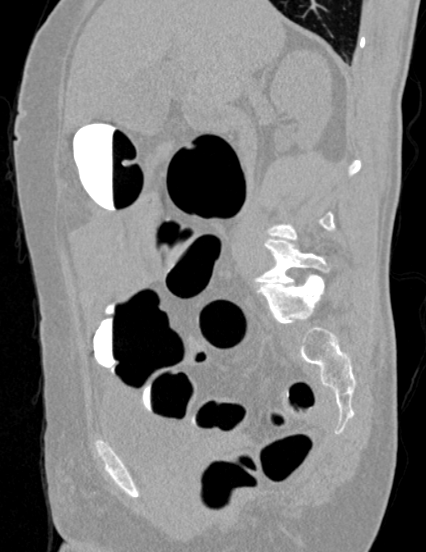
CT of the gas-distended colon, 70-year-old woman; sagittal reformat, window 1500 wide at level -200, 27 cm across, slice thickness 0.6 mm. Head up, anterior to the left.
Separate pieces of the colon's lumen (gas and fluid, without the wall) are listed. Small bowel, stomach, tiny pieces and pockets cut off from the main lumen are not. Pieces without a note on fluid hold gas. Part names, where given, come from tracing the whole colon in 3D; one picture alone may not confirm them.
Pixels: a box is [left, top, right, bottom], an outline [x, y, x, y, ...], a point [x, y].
The fluid lies against the front wall of the bowel, so the patient is prone (lying on the front).
The plane lies 3 cm right of the midline. 11 separate pieces of colon lumen.
1. Loop of colon: [73, 127, 142, 209]; 3.1 cm wide; 65% of it is fluid, tagged (1040 HU), up to 27 mm deep, fluid at [73, 127, 115, 209].
2. Loop of colon: outline [145, 289, 157, 296, 157, 308, 165, 313, 168, 327, 177, 334, 183, 352, 176, 363, 154, 369, 136, 387, 97, 361, 94, 337, 102, 321, 116, 313, 108, 312, 109, 306, 125, 304]; 4.3 cm wide; about 15% fluid, tagged bright, near 1100 HU, up to 14 mm deep, fluid at [107, 305, 115, 312] and [94, 318, 116, 373].
3. Loop of colon: [143, 373, 191, 418]; 2.5 cm wide; 10% of it is fluid, tagged bright, near 810 HU, up to 6 mm deep, fluid at [143, 387, 152, 409].
4. Loop of colon: outline [169, 222, 177, 224, 178, 231, 180, 233, 188, 229, 190, 235, 184, 238, 178, 237, 172, 244, 169, 244, 165, 241, 159, 242, 159, 228, 163, 223]; 1.2 cm wide.
5. Loop of colon: outline [207, 234, 216, 237, 220, 245, 206, 285, 192, 296, 181, 297, 174, 294, 167, 286, 168, 274, 196, 239]; 2.3 cm wide.
6. Loop of colon: [167, 134, 244, 217]; 4.3 cm wide.
7. Loop of colon: [192, 401, 244, 429]; 1.6 cm wide; almost all gas.
8. Loop of colon: [200, 300, 245, 347]; 2.7 cm wide.
9. Rectum: outline [214, 462, 228, 462, 229, 464, 238, 465, 252, 476, 255, 483, 253, 486, 245, 484, 244, 486, 232, 487, 227, 501, 223, 505, 218, 507, 209, 506, 202, 496, 202, 479, 205, 471]; 1.9 cm wide.
10. Loop of colon: outline [300, 434, 305, 435, 311, 443, 304, 458, 286, 477, 279, 481, 270, 478, 264, 472, 261, 452, 274, 442]; 2.1 cm wide.
11. Loop of colon: [289, 383, 313, 406]; 1.3 cm wide.